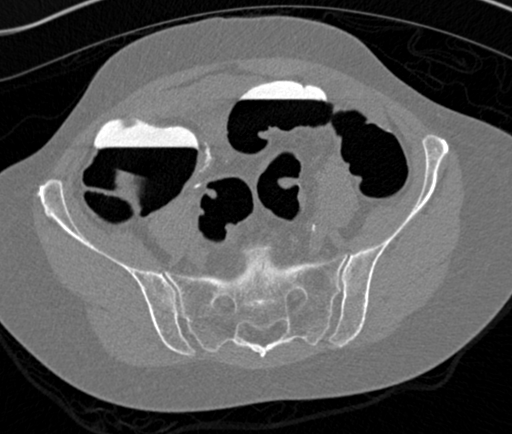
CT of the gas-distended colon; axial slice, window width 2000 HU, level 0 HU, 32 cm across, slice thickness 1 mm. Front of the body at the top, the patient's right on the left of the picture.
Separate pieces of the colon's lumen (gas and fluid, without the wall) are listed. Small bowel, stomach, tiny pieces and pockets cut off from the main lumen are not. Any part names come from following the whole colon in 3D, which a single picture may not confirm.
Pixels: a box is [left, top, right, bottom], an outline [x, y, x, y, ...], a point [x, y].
The fluid lies against the front wall of the bowel, so the patient is prone (lying on the front).
Height: about 5 cm below the top of the iliac crests. 5 separate pieces of colon lumen.
1. Cecum, on the patient's right: outline [113, 119, 128, 124, 138, 119, 160, 128, 183, 127, 195, 137, 196, 155, 190, 175, 176, 195, 145, 215, 141, 214, 141, 198, 146, 177, 116, 167, 113, 188, 87, 185, 83, 180, 85, 170, 99, 152, 98, 132]; 3.6 cm wide; about 35% fluid, tagged bright, near 920 HU, up to 20 mm deep, fluid at [98, 119, 197, 150].
2. Cecum-ascending junction, on the patient's right: outline [86, 192, 102, 194, 108, 198, 118, 198, 129, 206, 131, 214, 127, 218, 120, 221, 108, 220, 96, 212, 88, 204, 85, 199]; 1.5 cm wide; no fluid.
3. Sigmoid colon, near the midline: [199, 178, 252, 240]; 2.2 cm wide; filled with gas.
4. Sigmoid colon near the descending colon, on the patient's left: outline [278, 80, 318, 87, 332, 115, 355, 111, 365, 118, 366, 125, 373, 124, 391, 134, 405, 160, 407, 172, 402, 185, 385, 196, 365, 194, 360, 188, 362, 176, 351, 172, 350, 163, 342, 155, 343, 137, 331, 118, 325, 123, 299, 124, 289, 129, 269, 124, 256, 133, 266, 141, 262, 148, 255, 152, 236, 149, 228, 137, 228, 122, 239, 98, 252, 87]; 3.1 cm wide; about 15% fluid, contrast-tagged, about 980 HU, up to 14 mm deep, fluid at [239, 80, 326, 102].
5. Sigmoid colon, near the midline: outline [287, 153, 298, 161, 299, 171, 297, 176, 278, 177, 276, 183, 284, 190, 297, 186, 298, 207, 291, 218, 280, 216, 265, 206, 259, 197, 257, 187, 260, 176, 269, 165, 280, 155]; 1.6 cm wide; filled with gas.